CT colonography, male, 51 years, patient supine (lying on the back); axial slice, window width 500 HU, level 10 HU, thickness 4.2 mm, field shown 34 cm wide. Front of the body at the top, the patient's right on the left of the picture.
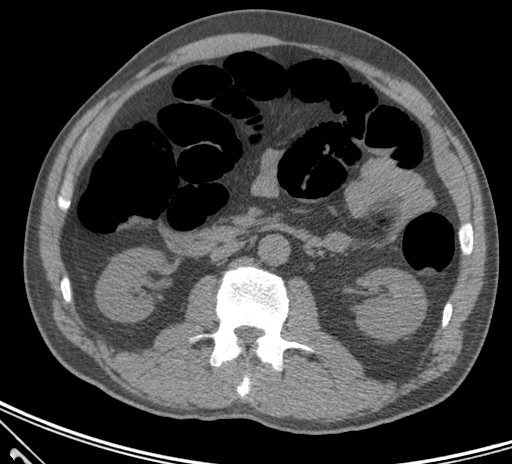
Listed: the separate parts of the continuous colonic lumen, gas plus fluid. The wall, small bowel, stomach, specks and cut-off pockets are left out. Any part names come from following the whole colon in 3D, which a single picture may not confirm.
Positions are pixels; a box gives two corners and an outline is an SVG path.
Level: about 9 cm above the iliac crests. Colon lumen: 2 pieces.
1. Ascending colon near the right colic (hepatic) flexure, on the patient's right: outline M127 131L143 138L145 147H154L170 156L175 172L173 190L170 194L164 186L160 187L166 203L161 209L154 202L150 204L155 217L133 211L118 219L113 229L96 230L81 219L80 205L93 188L96 164L109 160V146L117 135Z; 4.0 cm wide; no fluid.
2. Descending colon, on the patient's left: x1=404 y1=216 x2=452 y2=269; 2.8 cm wide; gas only.